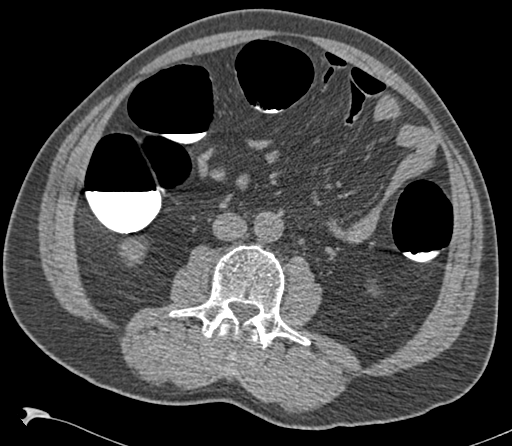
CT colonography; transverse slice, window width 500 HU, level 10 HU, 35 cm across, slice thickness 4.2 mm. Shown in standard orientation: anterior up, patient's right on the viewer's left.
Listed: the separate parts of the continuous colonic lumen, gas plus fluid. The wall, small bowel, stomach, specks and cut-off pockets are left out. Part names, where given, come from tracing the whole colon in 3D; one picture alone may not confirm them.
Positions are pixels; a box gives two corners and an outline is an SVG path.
Position: supine (face up), as the fluid layers on the back side.
Height: about 5 cm above the top of the iliac crests. The open lumen of the colon shows in 5 places.
1. Ascending colon, on the patient's right: x1=86 y1=135 x2=157 y2=232; 4.5 cm wide; fluid fills about 45%, tagged (970 HU), up to 30 mm deep, fluid at x1=86 y1=189 x2=157 y2=232.
2. Transverse colon, on the patient's right: x1=129 y1=66 x2=211 y2=142; 4.2 cm wide; about 5% fluid, tagged (1110 HU), up to 8 mm deep, fluid at x1=165 y1=131 x2=204 y2=142.
3. Ascending colon, on the patient's right: x1=146 y1=138 x2=189 y2=184; 2.3 cm wide; gas-filled, no fluid.
4. Transverse colon, near the midline: x1=236 y1=41 x2=312 y2=112; 4.0 cm wide; under 5% fluid, tagged (440 HU), up to 3 mm deep, fluid at x1=266 y1=108 x2=281 y2=112.
5. Descending colon, on the patient's left: x1=393 y1=181 x2=451 y2=260; 3.9 cm wide; about 5% fluid, tagged bright, near 850 HU, up to 10 mm deep, fluid at x1=404 y1=247 x2=437 y2=260.